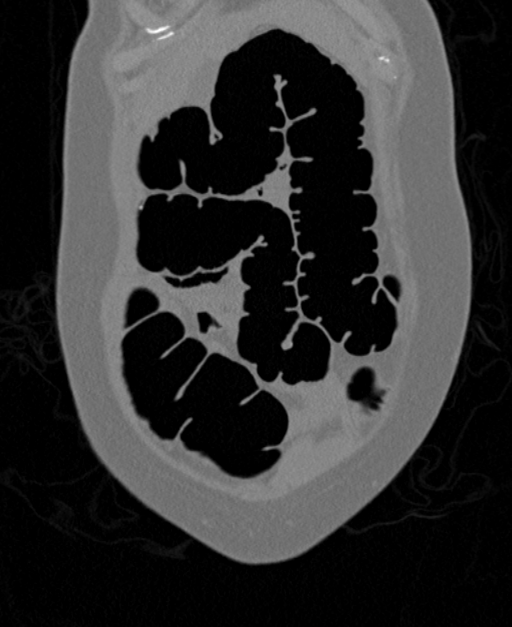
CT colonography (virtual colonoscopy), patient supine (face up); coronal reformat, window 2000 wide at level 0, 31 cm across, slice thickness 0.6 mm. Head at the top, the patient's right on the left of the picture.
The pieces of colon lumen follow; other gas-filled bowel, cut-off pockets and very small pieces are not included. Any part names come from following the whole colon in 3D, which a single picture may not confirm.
Pixels: a box is [left, top, right, bottom], an outline [x, y, x, y, ...], a point [x, y].
6 separate pieces of colon lumen.
1. Colon, on the patient's right: outline [160, 313, 172, 314, 183, 327, 181, 337, 161, 353, 160, 360, 188, 338, 205, 349, 202, 359, 176, 391, 174, 401, 183, 397, 207, 358, 217, 353, 243, 366, 257, 387, 239, 405, 246, 404, 260, 391, 268, 392, 282, 405, 287, 418, 285, 432, 278, 444, 260, 450, 279, 452, 269, 467, 249, 476, 232, 475, 201, 450, 185, 445, 181, 434, 193, 420, 191, 416, 169, 438, 161, 437, 148, 418, 139, 414, 124, 374, 122, 344, 128, 332]; 3.8 cm wide; gas only.
2. Colon, on the patient's right: outline [138, 289, 144, 289, 145, 291, 151, 293, 157, 301, 157, 307, 154, 311, 138, 318, 132, 324, 126, 325, 129, 305, 128, 302, 133, 293]; 1.5 cm wide; gas only.
3. Colon, across the midline: outline [157, 194, 165, 194, 167, 202, 187, 194, 196, 198, 198, 209, 204, 199, 220, 198, 266, 202, 284, 212, 290, 249, 298, 258, 293, 279, 281, 283, 291, 285, 296, 304, 283, 309, 297, 317, 279, 344, 283, 351, 292, 348, 301, 323, 318, 327, 329, 343, 322, 377, 289, 384, 278, 371, 267, 381, 256, 362, 239, 352, 240, 321, 250, 314, 245, 293, 251, 288, 242, 263, 255, 256, 253, 249, 268, 245, 262, 234, 213, 268, 198, 265, 176, 274, 166, 266, 150, 270, 141, 264, 138, 218]; 4.1 cm wide; gas-filled, no fluid.
4. Colon, across the midline: outline [271, 30, 311, 44, 344, 70, 361, 95, 363, 131, 356, 148, 370, 155, 370, 183, 351, 192, 368, 194, 375, 203, 373, 222, 361, 230, 375, 237, 371, 251, 377, 264, 350, 283, 371, 276, 377, 286, 370, 303, 377, 303, 381, 289, 393, 306, 395, 326, 382, 350, 372, 343, 366, 354, 352, 354, 345, 347, 351, 330, 335, 341, 319, 314, 310, 318, 303, 312, 302, 301, 310, 296, 299, 295, 298, 280, 307, 274, 300, 267, 316, 254, 298, 247, 300, 219, 293, 214, 301, 211, 289, 202, 303, 188, 292, 187, 290, 168, 314, 159, 294, 157, 287, 132, 317, 109, 289, 118, 282, 97, 288, 81, 280, 73, 272, 74, 274, 105, 284, 123, 269, 125, 268, 131, 281, 133, 283, 145, 262, 180, 230, 195, 213, 192, 211, 185, 198, 192, 187, 184, 181, 158, 181, 179, 174, 187, 150, 188, 141, 178, 143, 139, 153, 142, 161, 121, 180, 108, 202, 109, 208, 144, 221, 140, 211, 111, 221, 65]; 3.9 cm wide; filled with gas.
5. Colon, on the patient's left: outline [361, 369, 368, 369, 372, 374, 371, 391, 374, 395, 378, 396, 380, 400, 376, 401, 375, 408, 371, 407, 369, 403, 365, 400, 350, 398, 348, 387, 350, 383, 353, 382, 354, 375]; 1.3 cm wide; filled with gas.
6. Colon, on the patient's left: [384, 276, 398, 299]; 0.8 cm wide; gas only.